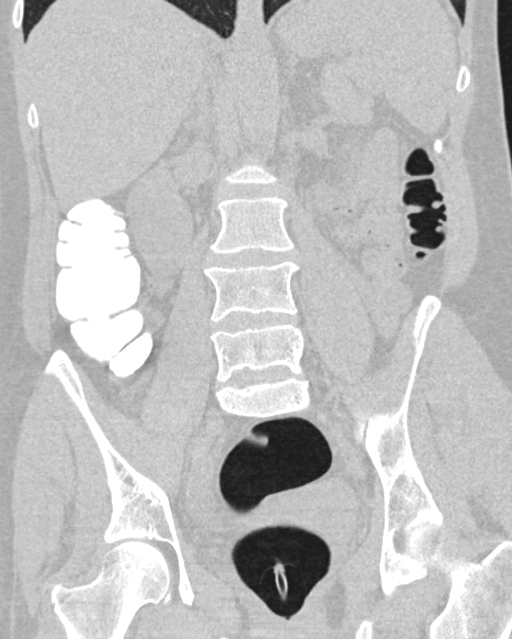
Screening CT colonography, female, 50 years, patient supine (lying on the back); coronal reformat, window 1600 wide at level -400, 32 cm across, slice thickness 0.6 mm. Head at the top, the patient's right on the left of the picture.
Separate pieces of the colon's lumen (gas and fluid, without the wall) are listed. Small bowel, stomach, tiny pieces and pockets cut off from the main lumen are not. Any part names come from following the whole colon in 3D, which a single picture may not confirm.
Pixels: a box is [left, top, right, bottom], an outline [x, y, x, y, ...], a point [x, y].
The open lumen of the colon shows in 5 places.
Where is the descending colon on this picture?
On the patient's left, outline [422, 180, 431, 180, 435, 192, 441, 196, 441, 199, 434, 199, 430, 206, 433, 209, 438, 209, 441, 205, 444, 207, 442, 213, 445, 218, 444, 220, 440, 217, 437, 218, 436, 221, 440, 225, 434, 228, 443, 236, 436, 246, 414, 244, 411, 239, 411, 236, 418, 230, 411, 225, 411, 219, 408, 216, 422, 212, 425, 207, 414, 202, 406, 203, 404, 194, 410, 188, 407, 185, 409, 182], 1.5 cm wide, no fluid; on the patient's left, [406, 149, 432, 174], 1.3 cm wide, gas-filled, no fluid.
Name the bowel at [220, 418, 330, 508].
Rectosigmoid region, 3.8 cm wide, gas only.
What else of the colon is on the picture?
Ascending colon, on the patient's right, [57, 200, 151, 375], 4.4 cm wide, fluid-filled, almost no gas, contrast-tagged, about 610 HU.
Rectum, near the midline, outline [277, 527, 314, 534, 329, 554, 326, 572, 303, 598, 299, 609, 290, 615, 273, 611, 241, 577, 234, 559, 236, 546, 249, 534] (less an island that is not lumen, at outline [275, 558, 287, 564, 285, 566, 285, 573, 288, 580, 288, 592, 287, 598, 284, 602, 280, 600, 279, 594, 276, 590, 274, 574, 271, 568, 271, 566, 275, 563]), 2.7 cm wide, gas-filled, no fluid.